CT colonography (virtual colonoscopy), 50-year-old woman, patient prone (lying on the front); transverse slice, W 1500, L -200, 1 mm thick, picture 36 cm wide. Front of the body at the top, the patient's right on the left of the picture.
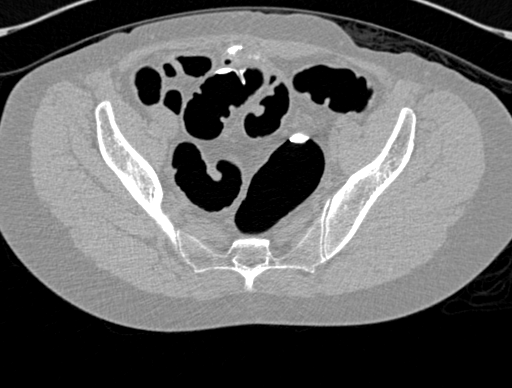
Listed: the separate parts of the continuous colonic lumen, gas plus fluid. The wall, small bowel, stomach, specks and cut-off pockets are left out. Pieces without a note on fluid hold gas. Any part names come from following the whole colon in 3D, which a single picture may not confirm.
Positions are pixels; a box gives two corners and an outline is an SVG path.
Level: about 9 cm below the top of the iliac crests. The open lumen of the colon shows in 4 places.
1. Sigmoid colon, on the patient's right: outline M182 143L195 146L205 165V173L215 182H219L223 175L217 168L219 161H226L238 169L241 182L230 204L218 210H206L194 203L177 184L175 175L178 169L172 163L174 152Z; 2.1 cm wide.
2. Sigmoid colon, on the patient's right: outline M223 68L231 69L243 86L246 84L244 73L248 69L257 70L261 74V83L239 105H228V115L218 118L222 127L216 136L207 139L194 136L187 130L184 120L187 104L194 93H202L201 85Z; 2.4 cm wide; under 5% fluid, tagged bright, near 1550 HU, up to 5 mm deep, fluid at x1=217 y1=68 x2=231 y2=74.
3. Sigmoid colon near the rectum, near the midline: outline M295 134L306 136L319 147L324 163L319 181L302 201L266 229L242 231L235 216L254 175Z; 3.8 cm wide; a little fluid, tagged (1580 HU), up to 8 mm deep, fluid at x1=290 y1=134 x2=307 y2=144.
4. Sigmoid colon, on the patient's left: outline M319 65L331 69H347L357 79L360 77L364 79L366 89L371 93L361 110L336 111L329 106L331 100L329 96H326L322 103H318L312 99L309 91L295 88L293 81L298 73Z; 2.4 cm wide.